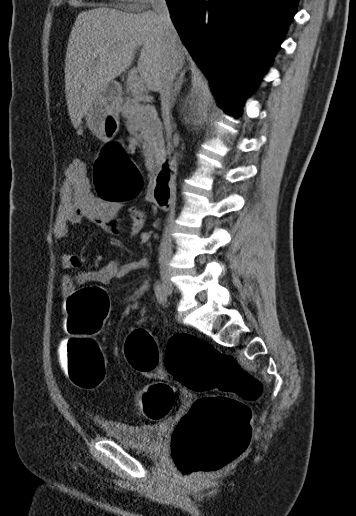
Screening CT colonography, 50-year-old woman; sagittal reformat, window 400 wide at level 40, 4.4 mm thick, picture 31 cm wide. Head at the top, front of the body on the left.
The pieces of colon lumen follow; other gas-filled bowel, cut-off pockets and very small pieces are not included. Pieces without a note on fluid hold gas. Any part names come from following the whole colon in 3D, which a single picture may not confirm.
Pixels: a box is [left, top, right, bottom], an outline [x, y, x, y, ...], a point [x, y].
Patient prone (face down): fluid settles along the anterior wall.
The plane lies 2 cm right of the midline. Colon lumen: 8 pieces.
1. Sigmoid colon: [60, 339, 103, 387]; 3.4 cm wide; 15% of it is fluid, contrast-tagged, about 270 HU, up to 8 mm deep, fluid at [60, 339, 68, 371].
2. Sigmoid colon: [63, 288, 107, 332]; 3.1 cm wide.
3. Transverse colon: [94, 158, 141, 199]; 3.6 cm wide.
4. Transverse colon: [102, 144, 122, 154]; 1.0 cm wide.
5. Sigmoid colon: [125, 330, 156, 369]; 2.6 cm wide.
6. Sigmoid colon: [144, 384, 173, 418]; 2.1 cm wide.
7. Sigmoid colon near the rectum: outline [179, 334, 199, 339, 220, 355, 232, 359, 239, 369, 258, 384, 257, 394, 249, 399, 234, 390, 220, 389, 218, 386, 193, 389, 179, 380, 167, 365, 170, 339]; 4.0 cm wide.
8. Rectum: [173, 398, 250, 470]; 5.7 cm wide.